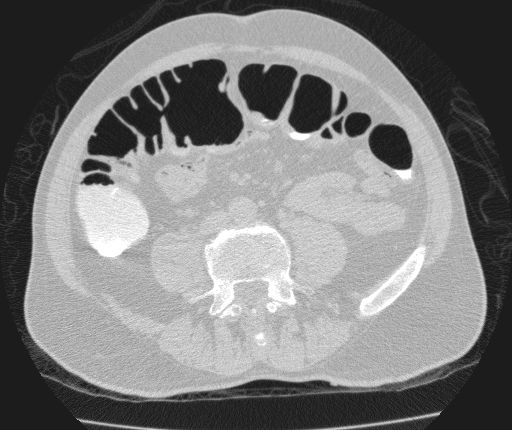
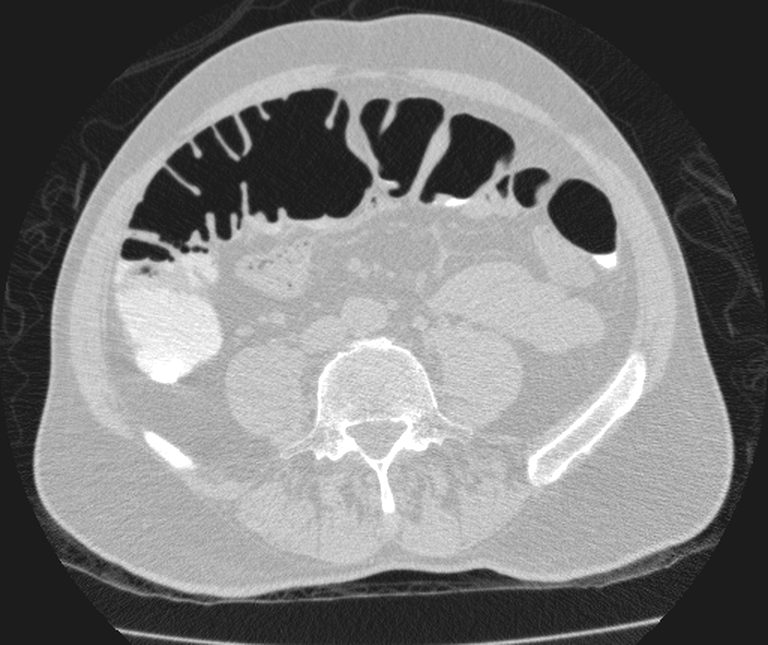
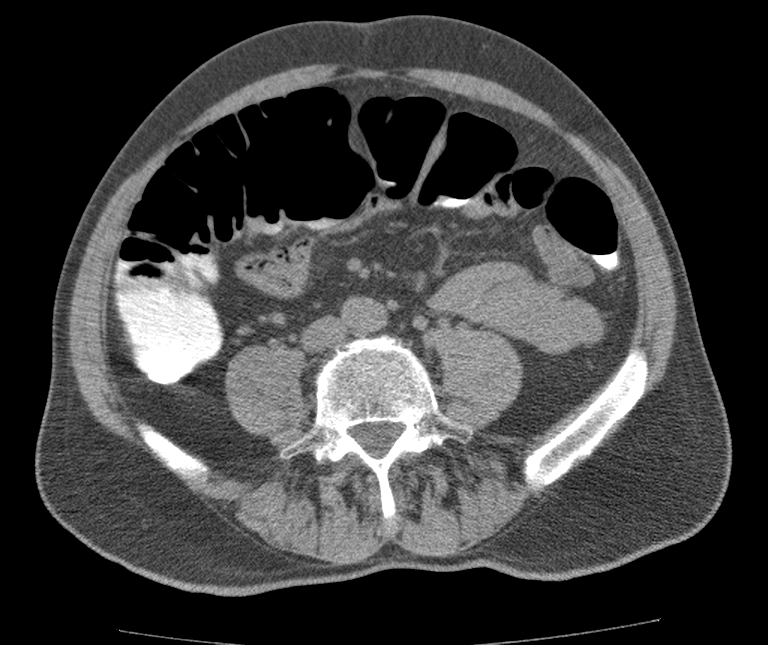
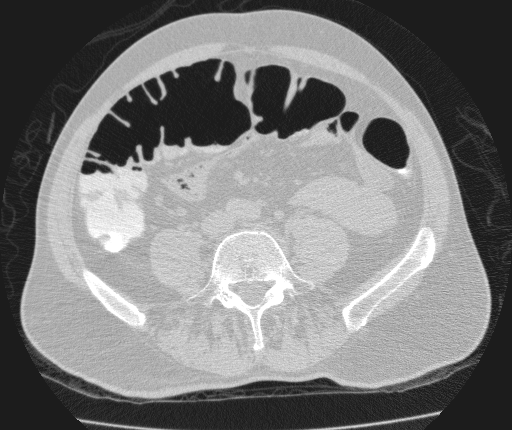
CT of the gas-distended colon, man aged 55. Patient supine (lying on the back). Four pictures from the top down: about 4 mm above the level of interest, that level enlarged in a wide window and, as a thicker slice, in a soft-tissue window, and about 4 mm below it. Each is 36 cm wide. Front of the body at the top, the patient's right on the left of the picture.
Height: about 1 cm below the iliac crests.
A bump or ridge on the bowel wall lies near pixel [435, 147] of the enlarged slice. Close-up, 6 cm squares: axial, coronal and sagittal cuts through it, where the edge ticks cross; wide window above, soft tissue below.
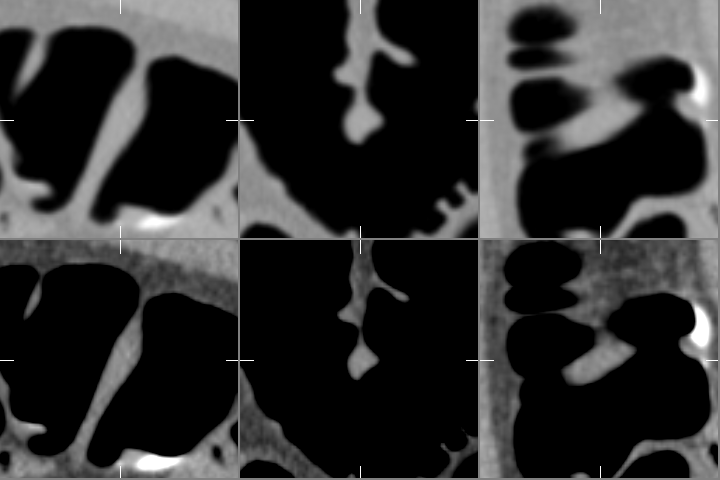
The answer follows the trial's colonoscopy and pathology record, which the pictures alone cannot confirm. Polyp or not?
No polyp was recorded on CT or at colonoscopy, so this is likely a fold or residue.